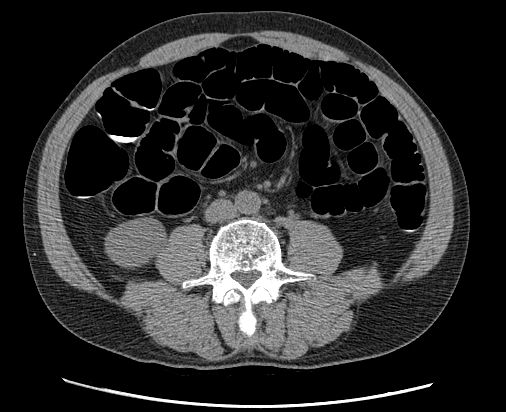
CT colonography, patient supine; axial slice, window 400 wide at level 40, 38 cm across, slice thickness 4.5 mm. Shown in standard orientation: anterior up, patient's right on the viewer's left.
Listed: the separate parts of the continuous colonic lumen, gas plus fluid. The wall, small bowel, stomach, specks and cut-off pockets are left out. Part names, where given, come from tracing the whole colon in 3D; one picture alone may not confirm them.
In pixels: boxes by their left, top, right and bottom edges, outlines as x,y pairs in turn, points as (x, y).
The slice lies about 1 cm above the iliac crests. 7 separate pieces of colon lumen.
Ascending colon, on the patient's right, at (l=66, t=127, r=114, b=195): 3.2 cm wide, no fluid. Transverse colon near the right colic (hepatic) flexure, on the patient's right, at outline (109,88,115,95,123,99,130,108,145,111,148,114,148,119,143,122,142,130,132,140,121,141,114,139,97,107,98,102): 2.6 cm wide, about 10% fluid, tagged (1190 HU), up to 6 mm deep, fluid at (l=111, t=134, r=135, b=141). Transverse colon, on the patient's right, at outline (146,70,152,70,156,73,156,78,160,85,156,101,151,107,125,95,114,83,124,77): 2.2 cm wide, no fluid. Ascending colon, on the patient's right, at (l=118, t=154, r=127, b=177): 0.6 cm wide, gas-filled, no fluid. Descending colon, on the patient's left, at (l=362, t=98, r=396, b=136): 2.2 cm wide, filled with gas. Descending colon, on the patient's left, at outline (399,124,402,124,410,135,410,142,415,148,411,154,419,156,419,161,416,165,421,168,419,171,423,176,421,179,397,180,393,177,392,166,395,158,390,156,385,148,385,143): 1.8 cm wide, gas-filled, no fluid. Descending colon, on the patient's left, at (l=392, t=185, r=424, b=232): 1.9 cm wide, a trace of fluid.
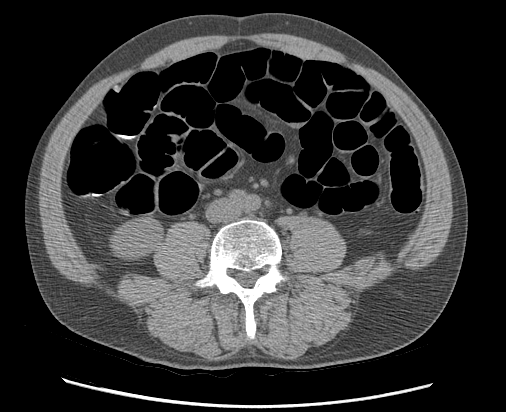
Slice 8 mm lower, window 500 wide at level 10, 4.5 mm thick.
6 separate pieces of colon lumen.
Ascending colon, on the patient's right, at (l=68, t=131, r=120, b=195): 2.8 cm wide, filled with gas. Transverse colon near the right colic (hepatic) flexure, on the patient's right, at outline (141,73,153,73,156,76,157,96,152,105,139,109,143,114,148,115,140,129,132,137,120,137,110,127,109,103,106,98,112,91,118,94,131,78): 2.5 cm wide, under 5% fluid, tagged (450 HU), up to 4 mm deep, fluid at (l=118, t=133, r=132, b=138). Ascending colon, on the patient's right, at (l=125, t=149, r=133, b=177): 0.6 cm wide, no fluid. Descending colon, on the patient's left, at outline (374,93,379,94,383,99,383,107,378,113,371,118,363,119,361,117,361,114,365,106,371,100): 1.1 cm wide, gas-filled, no fluid. Descending colon, on the patient's left, at (l=372, t=114, r=393, b=136): 0.8 cm wide, gas only. Descending colon, on the patient's left, at outline (398,127,401,127,408,138,408,141,401,147,411,148,418,171,417,187,420,200,409,211,398,210,392,201,395,187,391,174,391,163,396,150,389,149,385,140): 2.0 cm wide, gas only.
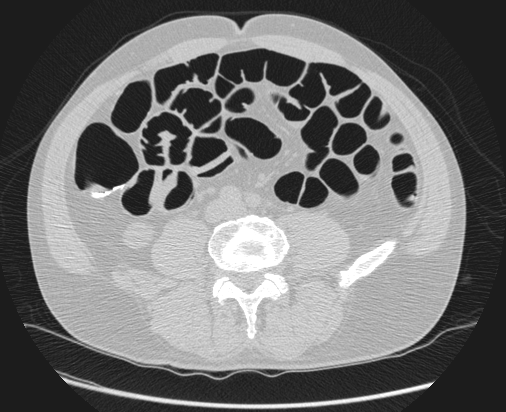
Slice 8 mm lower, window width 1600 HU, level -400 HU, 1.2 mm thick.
Colon lumen: 5 pieces.
Ascending colon, on the patient's right, at (l=75, t=123, r=137, b=198): 4.2 cm wide, about 10% fluid, tagged (220 HU), up to 13 mm deep, fluid at (l=82, t=182, r=124, b=198). Transverse colon near the right colic (hepatic) flexure, on the patient's right, at (l=112, t=82, r=150, b=132): 2.3 cm wide, no fluid. Descending colon near the sigmoid colon, on the patient's left, at outline (375,97,381,103,377,120,379,121,387,115,389,117,388,121,378,128,370,127,364,119,365,111): 1.0 cm wide, filled with gas. Descending colon, on the patient's left, at (l=392, t=173, r=415, b=201): 1.6 cm wide, no fluid. Descending colon, on the patient's left, at (l=393, t=154, r=412, b=170): 1.0 cm wide, filled with gas.